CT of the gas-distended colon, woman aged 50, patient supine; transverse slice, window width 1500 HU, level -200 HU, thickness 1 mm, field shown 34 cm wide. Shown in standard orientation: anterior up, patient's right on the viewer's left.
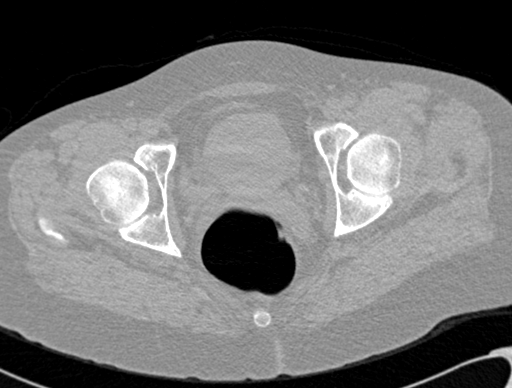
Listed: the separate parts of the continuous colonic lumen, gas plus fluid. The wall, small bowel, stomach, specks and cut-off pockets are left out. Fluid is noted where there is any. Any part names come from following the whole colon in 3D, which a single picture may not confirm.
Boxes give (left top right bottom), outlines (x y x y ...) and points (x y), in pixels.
The slice lies about 14 cm below the iliac crests. Colon lumen: one piece.
1. Rectum, near the midline: (202 212 294 293); 4.9 cm wide.